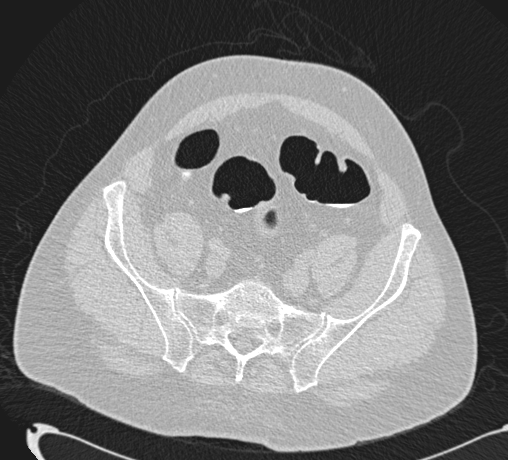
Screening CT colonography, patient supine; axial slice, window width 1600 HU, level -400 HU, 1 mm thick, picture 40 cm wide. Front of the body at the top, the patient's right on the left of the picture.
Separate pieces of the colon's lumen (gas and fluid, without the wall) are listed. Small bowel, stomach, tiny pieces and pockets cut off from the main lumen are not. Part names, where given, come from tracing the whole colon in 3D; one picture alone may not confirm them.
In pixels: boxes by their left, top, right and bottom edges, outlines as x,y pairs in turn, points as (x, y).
The slice lies about 5 cm below the iliac crests. 3 separate pieces of colon lumen.
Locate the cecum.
On the patient's right, (l=176, t=130, r=218, b=175), 2.5 cm wide, 5% of it is fluid, contrast-tagged, about 250 HU, up to 6 mm deep, fluid at (l=183, t=168, r=191, b=175).
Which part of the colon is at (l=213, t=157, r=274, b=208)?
Sigmoid colon near the rectum, 3.3 cm wide, gas-filled; some tagged residue lies along the wall.
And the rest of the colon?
Sigmoid colon, on the patient's left, outline (293,136,314,142,317,150,313,160,315,166,327,151,334,156,340,173,347,170,347,159,358,165,369,187,367,195,353,205,334,207,309,199,305,192,300,192,295,186,296,177,282,169,280,162,281,147,286,139), 2.8 cm wide, under 5% fluid, tagged bright, near 710 HU, up to 4 mm deep, fluid at (l=329, t=203, r=351, b=207).